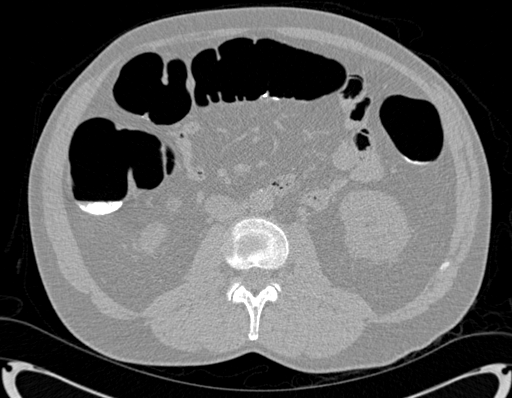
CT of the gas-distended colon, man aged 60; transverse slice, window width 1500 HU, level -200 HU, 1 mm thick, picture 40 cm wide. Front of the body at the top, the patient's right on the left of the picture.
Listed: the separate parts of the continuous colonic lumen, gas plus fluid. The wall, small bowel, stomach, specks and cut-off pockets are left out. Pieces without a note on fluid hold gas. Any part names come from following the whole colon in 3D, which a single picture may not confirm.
Positions are pixels; a box gives two corners and an outline is an SVG path.
The fluid lies against the back wall of the bowel, so the patient is supine.
Level: about 5 cm above the iliac crests. The open lumen of the colon shows in 5 places.
1. Ascending colon, on the patient's right: x1=69 y1=118 x2=162 y2=215; 4.7 cm wide; about 10% fluid, tagged (1060 HU), up to 13 mm deep, fluid at x1=76 y1=199 x2=121 y2=215.
2. Transverse colon, on the patient's right: x1=113 y1=53 x2=190 y2=124; 3.6 cm wide.
3. Ascending colon near the cecum, on the patient's right: x1=167 y1=150 x2=173 y2=173; 0.5 cm wide.
4. Transverse colon, across the midline: x1=192 y1=38 x2=345 y2=105; 4.1 cm wide; gas-filled; some tagged residue lies along the wall.
5. Descending colon, on the patient's left: x1=380 y1=95 x2=442 y2=160; 4.0 cm wide; gas-filled; some tagged residue lies along the wall.
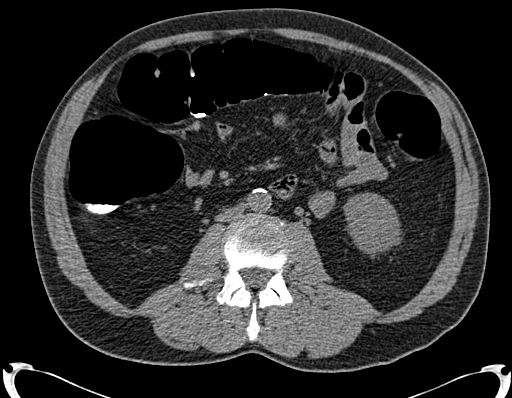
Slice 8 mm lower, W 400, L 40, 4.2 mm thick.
4 separate pieces of colon lumen.
1. Ascending colon near the cecum, on the patient's right: x1=70 y1=117 x2=182 y2=213; 5.1 cm wide; about 5% fluid, contrast-tagged, about 890 HU, up to 13 mm deep, fluid at x1=84 y1=197 x2=117 y2=213.
2. Transverse colon, across the midline: outline M234 40L256 41L310 57L316 66L315 86L297 91H265L254 97H239L234 102L225 95L221 105L212 98L214 108L203 116L194 115L192 94L188 92L181 101L187 114L172 121L152 120L122 101L119 86L126 66L135 57L149 55L154 62L152 76L159 80L163 73L160 59L174 52L184 54L188 77L192 79L197 73L192 63L196 51L217 45L224 55L225 44Z; 4.4 cm wide; under 5% fluid, contrast-tagged, about 1740 HU, up to 4 mm deep, fluid at x1=194 y1=112 x2=205 y2=116.
3. Transverse colon, on the patient's left: x1=319 y1=67 x2=327 y2=86; 0.6 cm wide.
4. Descending colon, on the patient's left: x1=377 y1=93 x2=438 y2=155; 2.9 cm wide.
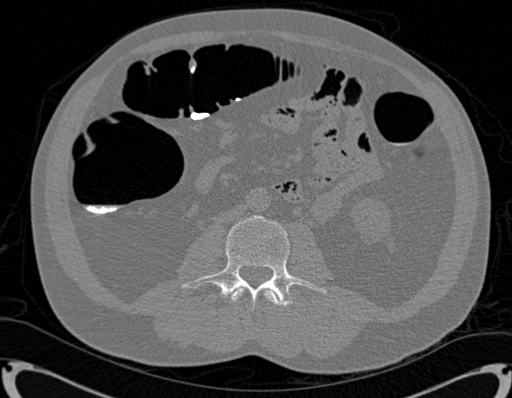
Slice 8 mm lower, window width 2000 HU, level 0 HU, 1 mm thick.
4 separate pieces of colon lumen.
1. Ascending colon near the cecum, on the patient's right: x1=73 y1=112 x2=183 y2=213; 6.1 cm wide; fluid fills about 5%, tagged (1070 HU), up to 8 mm deep, fluid at x1=85 y1=204 x2=120 y2=213.
2. Transverse colon, on the patient's right: x1=123 y1=44 x2=278 y2=119; 3.9 cm wide; under 5% fluid, tagged (2970 HU), up to 7 mm deep, fluid at x1=192 y1=111 x2=208 y2=119.
3. Transverse colon, near the midline: x1=283 y1=61 x2=287 y2=79; 0.4 cm wide.
4. Descending colon, on the patient's left: x1=374 y1=92 x2=432 y2=141; 3.7 cm wide.